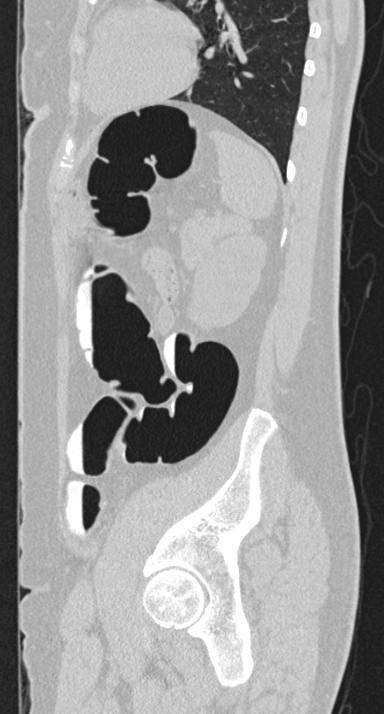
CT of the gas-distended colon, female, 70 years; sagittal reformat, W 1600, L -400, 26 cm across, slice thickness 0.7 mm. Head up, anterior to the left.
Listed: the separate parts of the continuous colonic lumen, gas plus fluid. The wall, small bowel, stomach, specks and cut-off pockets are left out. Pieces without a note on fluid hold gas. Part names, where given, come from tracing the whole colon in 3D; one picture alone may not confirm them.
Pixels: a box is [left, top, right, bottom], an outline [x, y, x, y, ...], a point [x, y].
Position: prone (face down), as the fluid layers on the front side.
The plane lies 7 cm left of the midline. 5 separate pieces of colon lumen.
1. Sigmoid colon: [66, 483, 98, 534]; 2.1 cm wide; fluid fills about 60%, contrast-tagged, about 440 HU, up to 13 mm deep, fluid at [66, 483, 85, 534].
2. Sigmoid colon: outline [104, 397, 116, 401, 126, 414, 105, 450, 104, 469, 96, 475, 76, 472, 70, 464, 68, 443, 79, 425, 85, 422, 93, 408]; 2.5 cm wide; 25% of it is fluid, contrast-tagged, about 450 HU, up to 13 mm deep, fluid at [67, 425, 86, 473].
3. Transverse colon: outline [110, 273, 121, 279, 126, 289, 124, 299, 137, 307, 149, 324, 146, 336, 154, 342, 163, 370, 158, 382, 162, 385, 170, 379, 175, 385, 168, 398, 157, 404, 147, 401, 139, 392, 117, 388, 121, 384, 117, 378, 106, 381, 100, 377, 81, 345, 76, 324, 80, 284, 85, 278, 95, 281]; 4.4 cm wide; fluid fills about 15%, contrast-tagged, about 520 HU, up to 13 mm deep, fluid at [76, 277, 94, 361].
4. Splenic flexure running into the transverse colon: outline [158, 105, 177, 108, 187, 117, 188, 127, 194, 130, 190, 163, 180, 174, 164, 177, 156, 169, 158, 160, 153, 153, 143, 158, 154, 173, 154, 181, 146, 190, 129, 190, 125, 195, 144, 197, 149, 218, 141, 230, 119, 235, 96, 216, 100, 210, 92, 205, 92, 200, 98, 196, 88, 189, 91, 167, 96, 159, 105, 164, 110, 162, 98, 151, 102, 134, 114, 119, 130, 112, 139, 117, 142, 108]; 3.3 cm wide.
5. Descending colon near the sigmoid colon: outline [179, 334, 188, 338, 191, 353, 204, 342, 215, 342, 229, 350, 237, 366, 234, 394, 217, 428, 193, 453, 172, 463, 163, 461, 161, 455, 155, 461, 129, 461, 124, 436, 130, 421, 134, 418, 140, 423, 147, 407, 165, 408, 173, 418, 179, 395, 193, 392, 193, 382, 183, 382, 172, 373, 164, 355, 167, 338]; 3.1 cm wide; fluid fills about 5%, contrast-tagged, about 550 HU, up to 9 mm deep, fluid at [164, 335, 176, 372].